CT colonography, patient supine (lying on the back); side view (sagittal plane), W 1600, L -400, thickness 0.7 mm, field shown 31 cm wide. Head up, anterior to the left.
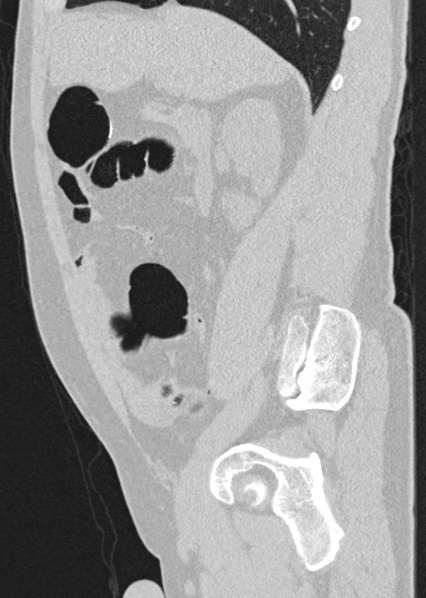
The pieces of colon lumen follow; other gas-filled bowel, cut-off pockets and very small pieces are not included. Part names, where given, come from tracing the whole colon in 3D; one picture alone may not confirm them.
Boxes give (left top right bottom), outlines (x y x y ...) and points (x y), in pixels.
The plane lies 5 cm right of the midline. Colon lumen: 3 pieces.
1. Transverse colon: (48 86 112 166); 4.1 cm wide; a little fluid, tagged bright, near 360 HU, up to 4 mm deep, fluid at (108 121 112 136).
2. Transverse colon running into the right colic (hepatic) flexure: outline (151 139 162 141 171 148 169 166 161 170 150 167 148 162 150 153 147 148 140 175 132 173 129 177 122 178 120 161 117 157 115 159 116 181 110 186 100 186 92 181 91 175 97 159 112 147 124 144 128 147 130 143 136 145); 1.7 cm wide; no fluid.
3. Cecum: outline (143 264 158 264 166 268 182 286 187 303 186 313 181 316 185 325 182 332 163 338 146 332 135 348 124 349 124 337 113 321 116 317 131 317 130 276); 4.0 cm wide; filled with gas.